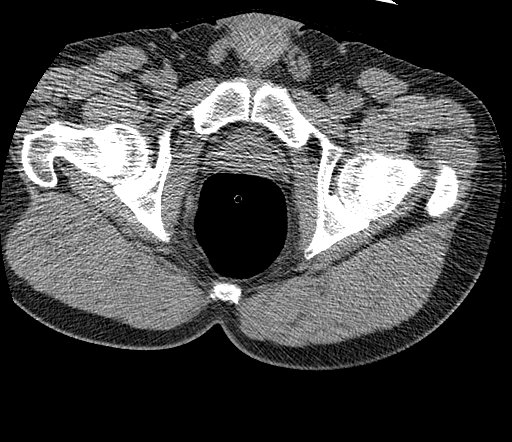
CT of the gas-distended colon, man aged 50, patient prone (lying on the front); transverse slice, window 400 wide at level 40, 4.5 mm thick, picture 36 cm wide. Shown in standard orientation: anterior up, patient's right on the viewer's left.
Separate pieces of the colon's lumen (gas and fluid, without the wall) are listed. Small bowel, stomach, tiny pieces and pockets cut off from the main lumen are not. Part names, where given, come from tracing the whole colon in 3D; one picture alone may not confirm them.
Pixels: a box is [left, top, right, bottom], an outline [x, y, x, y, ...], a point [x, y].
Height: about 16 cm below the top of the iliac crests. Colon lumen: one piece.
Rectum, near the midline, at [198, 174, 285, 275]: 6.0 cm wide, gas-filled, no fluid.